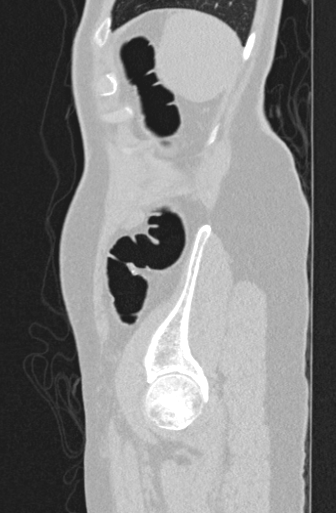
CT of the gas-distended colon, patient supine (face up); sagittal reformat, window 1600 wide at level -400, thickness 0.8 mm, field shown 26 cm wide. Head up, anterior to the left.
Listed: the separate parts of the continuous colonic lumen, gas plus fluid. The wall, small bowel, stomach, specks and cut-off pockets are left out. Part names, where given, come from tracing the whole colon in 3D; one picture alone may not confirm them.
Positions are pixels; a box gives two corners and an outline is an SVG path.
The plane lies 10 cm left of the midline. 2 separate pieces of colon lumen.
1. Sigmoid colon near the descending colon: outline M163 210L179 218L183 246L178 257L162 268L123 262L132 275L141 276L146 283L141 306L130 313L135 317L128 323L118 312L110 290L108 258L119 260L110 251L123 237L136 244L137 234H143L152 244L158 245L160 241L151 235L149 229L159 225L148 222L150 217L160 216Z; 2.5 cm wide; no fluid.
2. Descending colon running into the left colic (splenic) flexure: outline M135 38H143L148 42L147 45L152 47L153 67L144 74H154L156 81L151 85H160L172 94L173 99L165 104L175 106L179 123L170 134L159 135L147 125L138 87L127 76L121 50Z; 2.4 cm wide; gas only.